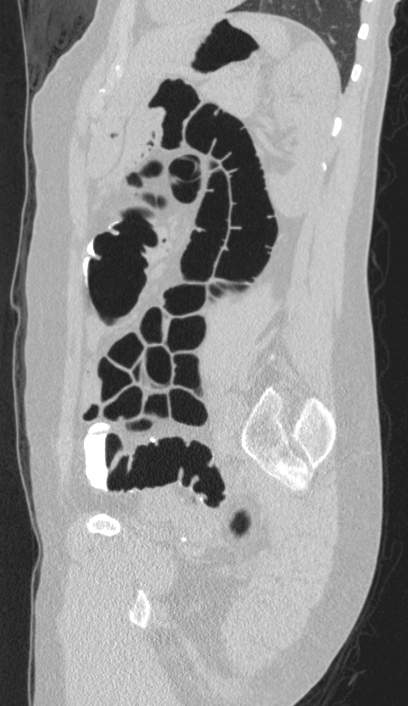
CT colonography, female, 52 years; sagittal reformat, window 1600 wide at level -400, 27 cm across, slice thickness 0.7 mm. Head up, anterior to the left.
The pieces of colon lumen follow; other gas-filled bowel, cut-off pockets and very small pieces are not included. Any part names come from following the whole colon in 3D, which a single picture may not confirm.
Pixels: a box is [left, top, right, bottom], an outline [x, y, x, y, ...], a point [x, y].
Position: prone (face down), as the fluid layers on the anterior side.
The plane lies 5 cm left of the midline. Colon lumen: 3 pieces.
Transverse colon at outline [131, 211, 141, 213, 156, 242, 154, 245, 143, 243, 143, 250, 139, 252, 146, 262, 142, 268, 145, 279, 135, 303, 125, 314, 108, 320, 93, 303, 85, 282, 83, 261, 89, 241, 104, 233, 116, 237, 120, 232, 114, 227]: 3.9 cm wide, 5% of it is fluid, contrast-tagged, about 590 HU, fluid at [83, 240, 98, 283]. Sigmoid colon at outline [89, 432, 107, 432, 119, 441, 106, 466, 107, 476, 123, 457, 127, 457, 128, 474, 139, 446, 158, 446, 159, 440, 168, 438, 178, 438, 186, 447, 195, 441, 209, 451, 211, 456, 205, 465, 214, 467, 219, 474, 222, 498, 214, 506, 207, 504, 208, 496, 194, 489, 200, 479, 198, 474, 194, 473, 186, 486, 181, 465, 175, 479, 158, 486, 106, 490, 94, 487, 86, 475, 85, 438]: 2.6 cm wide, about 20% fluid, contrast-tagged, about 960 HU, up to 16 mm deep, fluid at [85, 432, 108, 490]. Rectum at [233, 513, 246, 532]: 0.8 cm wide, no fluid.